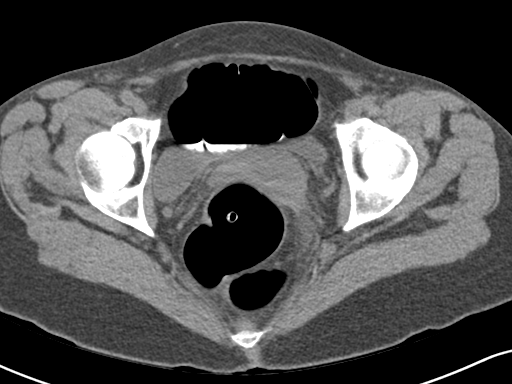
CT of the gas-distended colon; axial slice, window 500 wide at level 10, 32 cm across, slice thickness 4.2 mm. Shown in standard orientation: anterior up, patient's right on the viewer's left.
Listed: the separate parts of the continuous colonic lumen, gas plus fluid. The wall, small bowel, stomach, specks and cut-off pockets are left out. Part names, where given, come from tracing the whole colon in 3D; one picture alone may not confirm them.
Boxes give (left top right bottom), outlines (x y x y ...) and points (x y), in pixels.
Position: supine (lying on the back), as the fluid layers on the back side.
Level: about 13 cm below the top of the iliac crests. 3 separate pieces of colon lumen.
1. Colon, near the midline: (170 65 316 150); 4.8 cm wide; fluid fills about 5%, tagged (370 HU), up to 8 mm deep, fluid at (182 138 255 150).
2. Colon, near the midline: outline (239 187 252 190 277 211 281 220 279 239 270 252 254 263 222 274 213 284 205 283 187 263 187 242 201 227 215 229 210 210 213 201 222 192); 4.0 cm wide; gas only.
3. Colon, near the midline: (232 272 279 306); 1.9 cm wide; gas only.